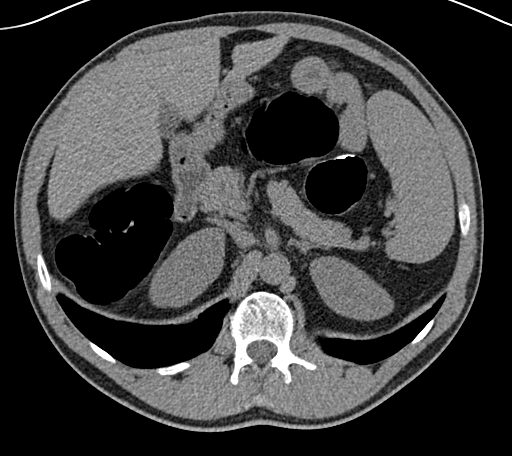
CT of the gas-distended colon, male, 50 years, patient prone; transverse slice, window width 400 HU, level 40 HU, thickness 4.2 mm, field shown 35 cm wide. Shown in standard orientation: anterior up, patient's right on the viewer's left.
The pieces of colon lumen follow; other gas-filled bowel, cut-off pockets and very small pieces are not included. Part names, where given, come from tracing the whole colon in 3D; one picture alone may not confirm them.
Pixels: a box is [left, top, right, bottom], an outline [x, y, x, y, ...], a point [x, y].
Level: about 12 cm above the iliac crests. 3 separate pieces of colon lumen.
1. Stretch from the transverse colon to the ascending colon, on the patient's right: outline [139, 185, 155, 186, 166, 193, 171, 212, 161, 218, 169, 222, 170, 230, 147, 271, 132, 286, 117, 298, 103, 291, 105, 301, 93, 302, 61, 270, 57, 248, 73, 236, 90, 238, 100, 248, 103, 243, 97, 238, 99, 234, 126, 235, 135, 227, 135, 218, 130, 217, 124, 227, 112, 227, 117, 213, 115, 204, 106, 227, 97, 227, 92, 214, 106, 199]; 3.4 cm wide; gas-filled, no fluid.
2. Transverse colon, near the midline: [247, 93, 336, 162]; 4.1 cm wide; gas-filled, no fluid.
3. Descending colon, on the patient's left: [307, 154, 365, 212]; 3.4 cm wide; 5% of it is fluid, contrast-tagged, about 280 HU, up to 5 mm deep, fluid at [334, 154, 356, 161].
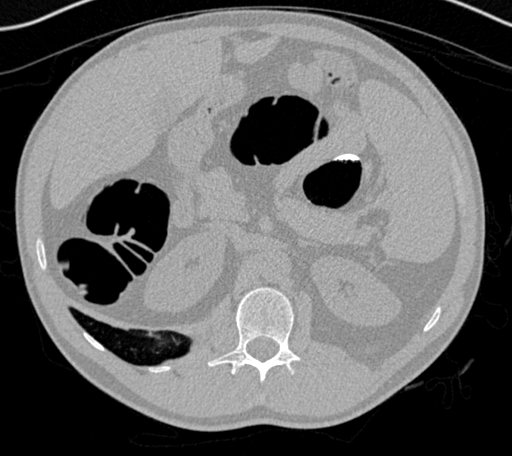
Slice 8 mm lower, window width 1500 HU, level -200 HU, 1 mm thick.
The open lumen of the colon shows in 7 places.
1. Hepatic flexure running into the ascending colon, on the patient's right: outline [70, 239, 83, 239, 97, 244, 113, 256, 130, 275, 131, 279, 114, 301, 103, 304, 86, 299, 88, 285, 84, 282, 76, 284, 64, 274, 70, 268, 70, 262, 59, 260, 58, 251]; 2.7 cm wide; gas only.
2. Transverse colon running into the hepatic flexure, on the patient's right: [87, 180, 168, 251]; 2.8 cm wide; gas only.
3. Hepatic flexure, on the patient's right: outline [115, 243, 122, 246, 144, 263, 145, 268, 141, 273, 136, 274, 129, 267, 128, 264, 115, 249]; 0.9 cm wide; gas-filled, no fluid.
4. Hepatic flexure, on the patient's right: [124, 242, 152, 261]; 0.6 cm wide; no fluid.
5. Transverse colon, near the midline: [231, 96, 317, 164]; 3.8 cm wide; no fluid.
6. Descending colon, on the patient's left: [303, 154, 361, 207]; 3.0 cm wide; fluid fills about 10%, tagged (920 HU), up to 6 mm deep, fluid at [332, 154, 359, 162].
7. Transverse colon near the splenic flexure, on the patient's left: [318, 120, 327, 138]; 0.5 cm wide; filled with gas.
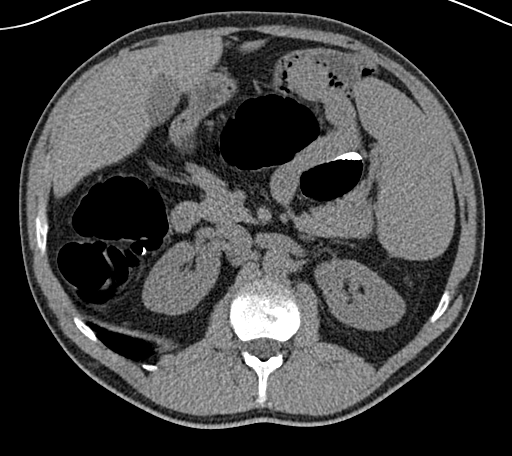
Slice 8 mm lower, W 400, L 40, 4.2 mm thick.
5 separate pieces of colon lumen.
1. Ascending colon near the hepatic flexure, on the patient's right: [59, 244, 107, 288]; 2.7 cm wide; no fluid.
2. Transverse colon near the hepatic flexure, on the patient's right: [73, 178, 166, 238]; 3.6 cm wide; gas only.
3. Ascending colon near the hepatic flexure, on the patient's right: [111, 248, 129, 277]; 0.8 cm wide; no fluid.
4. Transverse colon, near the midline: [222, 96, 316, 168]; 4.0 cm wide; no fluid.
5. Descending colon, on the patient's left: outline [348, 153, 356, 153, 361, 158, 359, 175, 352, 186, 327, 198, 320, 196, 324, 194, 322, 191, 304, 193, 301, 180, 305, 173, 310, 173, 319, 166, 331, 163, 332, 159]; 2.2 cm wide; 10% of it is fluid, contrast-tagged, about 1010 HU, up to 7 mm deep, fluid at [334, 153, 361, 162].